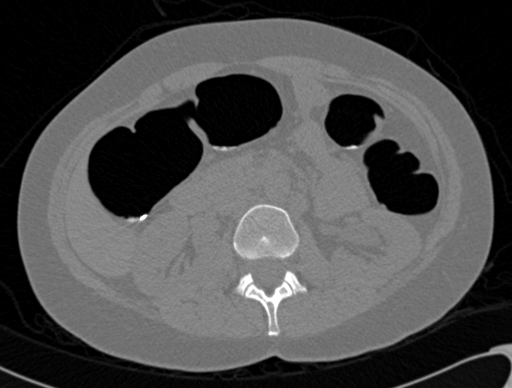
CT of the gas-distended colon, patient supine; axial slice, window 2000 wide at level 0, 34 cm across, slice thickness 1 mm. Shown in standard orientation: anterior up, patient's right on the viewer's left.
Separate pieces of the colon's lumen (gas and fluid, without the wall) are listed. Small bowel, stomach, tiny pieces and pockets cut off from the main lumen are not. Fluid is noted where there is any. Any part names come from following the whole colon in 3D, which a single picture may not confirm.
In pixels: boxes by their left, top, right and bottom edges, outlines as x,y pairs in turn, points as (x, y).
Level: about 10 cm above the iliac crests. Colon lumen: 3 pieces.
1. Transverse colon running into the hepatic flexure, on the patient's right: outline (230,75,252,76,271,85,281,106,275,124,250,140,218,145,210,142,207,133,190,116,185,122,202,148,193,169,157,200,142,220,126,221,124,215,109,210,89,180,89,159,96,143,118,127,135,133,137,121,149,112,177,108,188,101,196,108,200,100,196,88,200,83); 5.3 cm wide; a little fluid, tagged (390 HU), up to 7 mm deep, fluid at (l=123, t=213, r=147, b=222).
2. Splenic flexure, on the patient's left: (l=325, t=95, r=382, b=145); 3.0 cm wide.
3. Descending colon running into the splenic flexure, on the patient's left: (l=364, t=140, r=437, b=214); 2.9 cm wide.